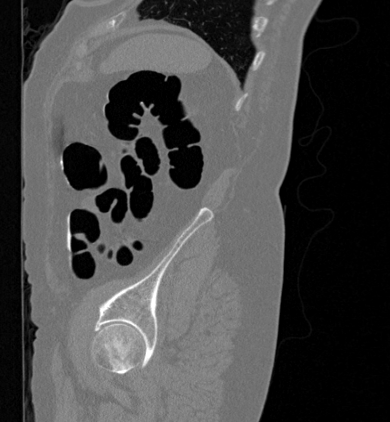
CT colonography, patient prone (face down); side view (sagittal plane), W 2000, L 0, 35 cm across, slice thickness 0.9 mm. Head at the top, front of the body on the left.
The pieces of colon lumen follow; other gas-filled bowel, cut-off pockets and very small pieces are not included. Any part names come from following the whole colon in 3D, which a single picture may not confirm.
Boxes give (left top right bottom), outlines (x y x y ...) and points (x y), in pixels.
The plane lies 9 cm left of the midline. 5 separate pieces of colon lumen.
Transverse colon at (60 142 106 190): 3.3 cm wide, under 5% fluid, tagged (410 HU), up to 4 mm deep, fluid at (60 157 63 168). Sigmoid colon near the descending colon at outline (76 209 84 210 95 216 98 223 99 233 97 238 93 241 90 241 83 231 75 231 71 233 71 237 81 240 86 246 73 252 72 248 68 247 67 218): 1.9 cm wide, 5% of it is fluid, tagged (870 HU), up to 4 mm deep, fluid at (68 233 71 247). Sigmoid colon at (73 252 94 278): 1.9 cm wide, filled with gas. Descending colon running into the splenic flexure at outline (139 71 159 73 165 82 173 76 179 80 176 100 183 114 179 119 187 120 199 134 199 140 186 147 198 146 202 156 200 177 192 187 179 186 170 175 175 166 170 164 168 154 179 148 167 147 163 131 168 125 161 122 159 114 152 114 153 102 147 107 140 100 142 114 135 111 131 114 139 119 138 124 127 125 137 129 132 139 119 138 109 129 105 107 110 101 110 90): 2.8 cm wide, gas only. Junction of the sigmoid and descending colon at (117 247 132 264): 1.3 cm wide, filled with gas.